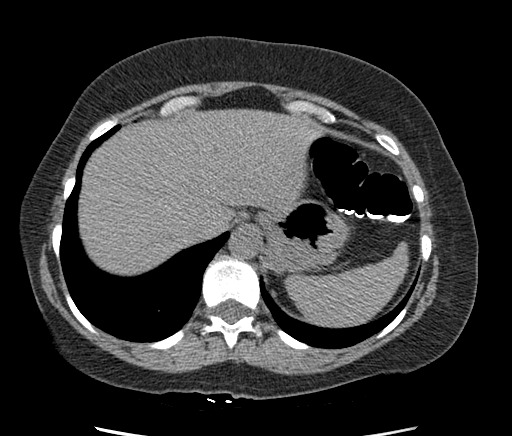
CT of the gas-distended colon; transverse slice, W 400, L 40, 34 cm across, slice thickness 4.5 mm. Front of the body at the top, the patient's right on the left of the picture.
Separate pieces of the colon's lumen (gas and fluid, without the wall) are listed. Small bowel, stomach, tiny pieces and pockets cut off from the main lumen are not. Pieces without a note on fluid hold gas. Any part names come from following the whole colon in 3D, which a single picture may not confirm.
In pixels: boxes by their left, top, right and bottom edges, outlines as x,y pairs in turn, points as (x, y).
The fluid lies against the posterior wall of the bowel, so the patient is supine (lying on the back).
The slice lies about 15 cm above the iliac crests. One piece of colon lumen.
Left colic (splenic) flexure, on the patient's left, at outline (319,141,349,149,354,154,350,166,362,163,366,167,356,184,359,189,373,175,377,176,377,184,382,182,384,175,396,178,397,183,405,188,410,204,407,217,396,221,386,217,358,216,356,208,353,213,344,212,315,171,314,161,331,150,330,146,315,152,315,144): 2.4 cm wide, 10% of it is fluid, tagged bright, near 1180 HU, fluid at (l=342, t=208, r=355, b=213) and (l=362, t=210, r=407, b=221).